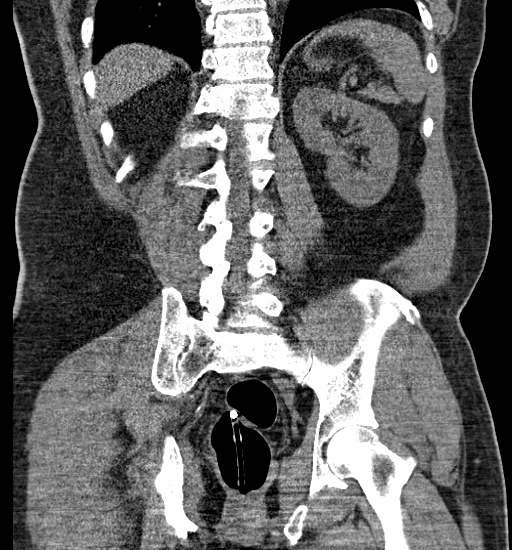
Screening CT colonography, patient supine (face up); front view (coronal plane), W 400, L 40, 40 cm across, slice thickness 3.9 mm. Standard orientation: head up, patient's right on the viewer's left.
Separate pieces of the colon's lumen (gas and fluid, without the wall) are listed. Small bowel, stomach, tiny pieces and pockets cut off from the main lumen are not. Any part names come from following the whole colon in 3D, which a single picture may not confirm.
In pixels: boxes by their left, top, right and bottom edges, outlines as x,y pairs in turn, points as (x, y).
The open lumen of the colon shows in 3 places.
1. Rectum, near the midline: outline (228,413,231,432,230,437,234,450,236,476,234,484,229,484,224,478,218,453,213,444,214,431); 1.5 cm wide; gas, with bright residue at its wall.
2. Rectum, near the midline: (l=228, t=382, r=275, b=426); 2.6 cm wide; no fluid.
3. Rectum, near the midline: outline (241,425,257,433,264,441,268,451,269,457,265,475,262,482,256,488,246,488,244,439); 1.9 cm wide; gas-filled, no fluid.